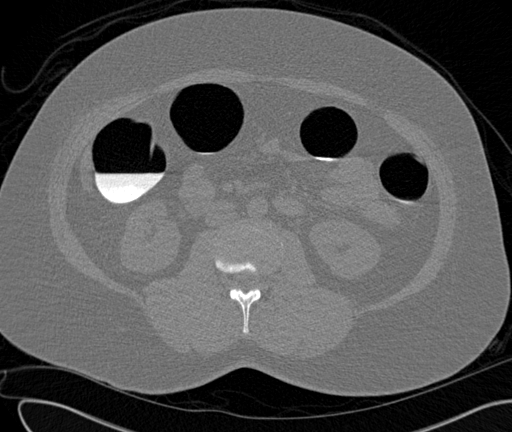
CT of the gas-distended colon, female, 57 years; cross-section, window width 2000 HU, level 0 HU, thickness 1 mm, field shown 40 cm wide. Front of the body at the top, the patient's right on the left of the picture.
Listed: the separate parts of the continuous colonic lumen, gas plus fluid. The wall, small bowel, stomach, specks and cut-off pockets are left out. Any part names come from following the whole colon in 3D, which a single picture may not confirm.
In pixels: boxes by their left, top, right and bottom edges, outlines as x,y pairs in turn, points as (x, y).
The fluid lies against the back wall of the bowel, so the patient is supine (lying on the back).
The slice lies about 7 cm above the top of the iliac crests. The open lumen of the colon shows in 4 places.
| Part | Side | Place | Width | Content |
| --- | --- | --- | --- | --- |
| ascending colon | on the patient's right | (l=93, t=118, r=165, b=202) | 4.3 cm | about 35% fluid, contrast-tagged, about 990 HU, up to 25 mm deep, fluid at (l=96, t=171, r=162, b=202) |
| transverse colon | on the patient's right | (l=170, t=84, r=243, b=151) | 5.1 cm | gas only |
| transverse colon | on the patient's left | (l=300, t=107, r=356, b=161) | 4.0 cm | 5% of it is fluid, tagged (740 HU), up to 5 mm deep, fluid at (l=314, t=156, r=337, b=161) |
| descending colon | on the patient's left | (l=380, t=153, r=427, b=203) | 3.2 cm | 5% of it is fluid, contrast-tagged, about 300 HU, up to 5 mm deep, fluid at (l=399, t=198, r=414, b=203) |